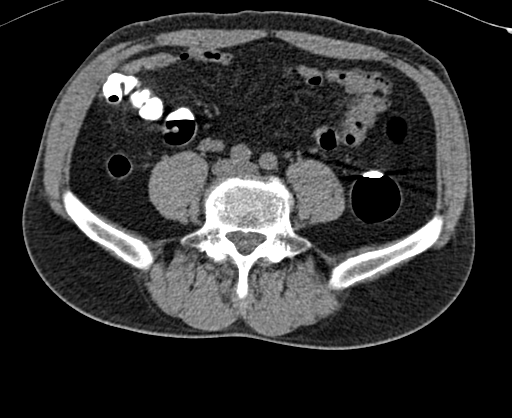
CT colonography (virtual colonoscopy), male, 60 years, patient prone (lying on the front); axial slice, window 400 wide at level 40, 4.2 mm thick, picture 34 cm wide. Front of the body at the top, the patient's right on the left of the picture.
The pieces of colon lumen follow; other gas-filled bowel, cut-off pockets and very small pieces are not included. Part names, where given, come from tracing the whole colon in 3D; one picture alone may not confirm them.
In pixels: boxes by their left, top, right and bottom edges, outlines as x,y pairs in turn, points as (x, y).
The slice lies about 1 cm below the top of the iliac crests. Colon lumen: one piece.
| Part | Side | Place | Width | Content |
| --- | --- | --- | --- | --- |
| sigmoid-descending junction | on the patient's left | (l=353, t=172, r=398, b=220) | 2.9 cm | fluid fills about 5%, tagged (1670 HU), up to 5 mm deep, fluid at (l=363, t=172, r=383, b=179) |